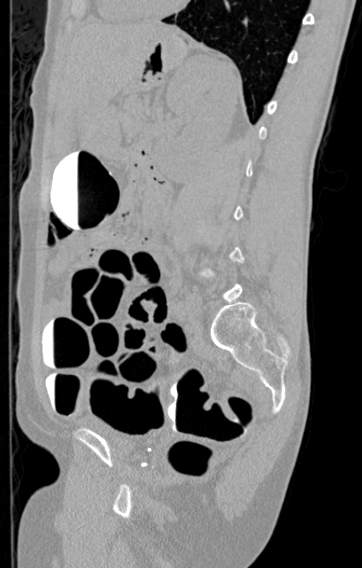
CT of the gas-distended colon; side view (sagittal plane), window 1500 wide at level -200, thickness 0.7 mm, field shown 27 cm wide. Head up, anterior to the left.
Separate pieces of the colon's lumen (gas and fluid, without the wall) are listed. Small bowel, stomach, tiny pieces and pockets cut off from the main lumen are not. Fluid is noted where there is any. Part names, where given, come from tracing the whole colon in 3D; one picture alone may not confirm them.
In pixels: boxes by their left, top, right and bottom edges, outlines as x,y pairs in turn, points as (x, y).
Position: prone (lying on the front), as the fluid layers on the front side.
The plane lies 3 cm left of the midline. Colon lumen: 6 pieces.
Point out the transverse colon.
(l=50, t=152, r=118, b=227), 4.6 cm wide, about 45% fluid, tagged (1460 HU), up to 24 mm deep, fluid at (l=50, t=152, r=81, b=227).
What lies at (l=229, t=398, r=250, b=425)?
Sigmoid colon, 1.1 cm wide.
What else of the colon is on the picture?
Sigmoid colon, (l=43, t=318, r=88, b=414), 3.3 cm wide, fluid fills about 25%, tagged bright, near 720 HU, fluid at (l=43, t=322, r=62, b=404).
Sigmoid colon, (l=90, t=379, r=163, b=433), 2.6 cm wide.
Sigmoid colon, outline (191,370,197,371,201,376,202,384,198,390,205,392,208,397,203,402,202,409,209,411,215,403,228,420,241,426,242,431,238,436,217,440,173,427,170,407,174,401,178,401,178,383), 2.4 cm wide, fluid fills about 5%, tagged (960 HU), up to 6 mm deep, fluid at (l=169, t=401, r=176, b=426).
Rectum, (l=169, t=442, r=210, b=474), 2.3 cm wide.